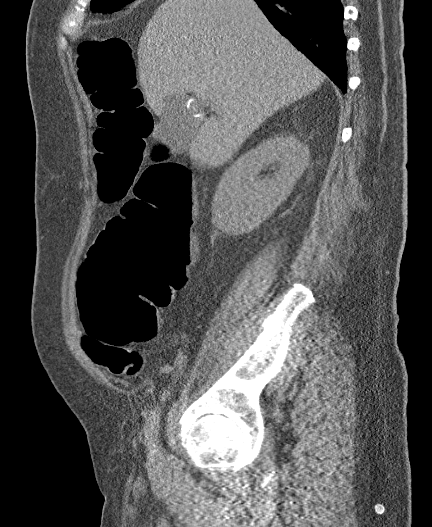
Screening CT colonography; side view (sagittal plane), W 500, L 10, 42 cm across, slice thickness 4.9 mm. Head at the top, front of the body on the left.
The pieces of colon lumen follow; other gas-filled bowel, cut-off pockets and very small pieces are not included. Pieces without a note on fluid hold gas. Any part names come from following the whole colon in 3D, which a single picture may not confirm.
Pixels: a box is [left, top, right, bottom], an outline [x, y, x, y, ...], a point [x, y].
Patient supine (face up): fluid settles along the posterior wall.
The plane lies 8 cm right of the midline. 2 separate pieces of colon lumen.
1. Colonic loop: outline [110, 39, 119, 39, 129, 48, 127, 57, 135, 81, 127, 89, 138, 89, 142, 100, 131, 107, 143, 107, 152, 121, 149, 133, 139, 137, 144, 146, 132, 181, 123, 196, 115, 200, 101, 196, 94, 159, 105, 152, 97, 149, 93, 141, 95, 132, 106, 128, 98, 124, 98, 116, 114, 114, 116, 109, 95, 106, 91, 97, 98, 89, 85, 90, 77, 62, 79, 57, 91, 55, 89, 51, 80, 51, 83, 43]; 4.4 cm wide.
2. Colonic loop: outline [170, 163, 181, 166, 188, 174, 198, 175, 201, 212, 188, 225, 197, 236, 197, 248, 193, 250, 196, 255, 183, 265, 186, 279, 179, 287, 166, 284, 170, 293, 167, 304, 157, 305, 144, 294, 136, 294, 154, 308, 156, 329, 152, 336, 118, 344, 107, 342, 88, 333, 81, 319, 77, 295, 81, 267, 109, 221, 116, 217, 129, 219, 121, 212, 126, 203, 134, 199, 164, 211, 136, 195, 134, 188, 148, 168]; 7.4 cm wide; under 5% fluid, not tagged, about 0 HU, up to 11 mm deep, fluid at [188, 229, 198, 259].